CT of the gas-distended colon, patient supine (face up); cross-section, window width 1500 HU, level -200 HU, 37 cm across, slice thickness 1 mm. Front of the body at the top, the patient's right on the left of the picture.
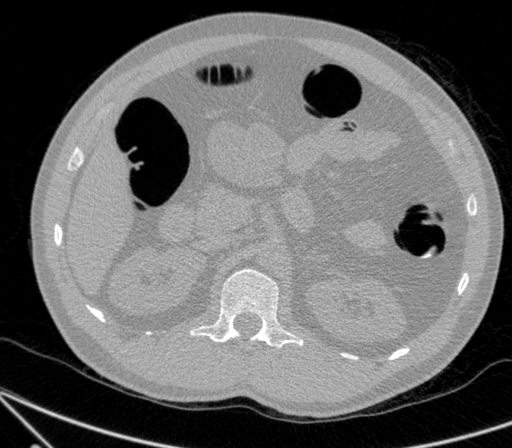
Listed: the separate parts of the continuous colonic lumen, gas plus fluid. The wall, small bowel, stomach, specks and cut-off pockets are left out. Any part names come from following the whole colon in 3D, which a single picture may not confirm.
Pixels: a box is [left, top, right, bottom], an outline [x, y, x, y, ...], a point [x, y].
Height: about 13 cm above the top of the iliac crests. The open lumen of the colon shows in 4 places.
| Part | Side | Place | Width | Content |
| --- | --- | --- | --- | --- |
| hepatic flexure | on the patient's right | [116, 98, 188, 205] | 3.5 cm | gas only |
| transverse colon | near the midline | [221, 66, 233, 83] | 0.8 cm | gas only |
| transverse colon | on the patient's left | [303, 65, 360, 116] | 3.4 cm | filled with gas |
| descending colon | on the patient's left | outline [419, 205, 424, 207, 416, 211, 426, 214, 419, 223, 432, 227, 434, 225, 437, 226, 444, 235, 443, 246, 439, 251, 437, 245, 432, 244, 420, 255, 417, 255, 405, 246, 401, 247, 396, 240, 395, 233, 399, 234, 401, 230, 399, 226, 410, 212, 407, 211] | 2.1 cm | no fluid |